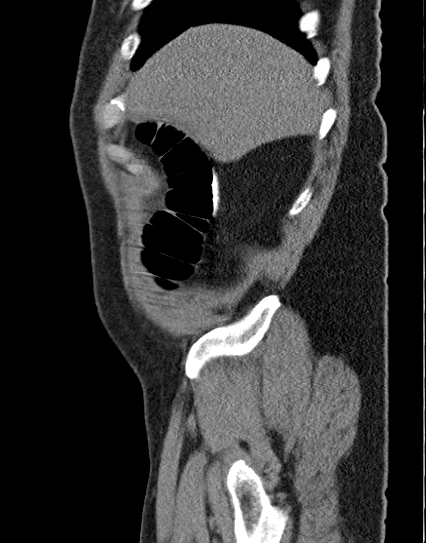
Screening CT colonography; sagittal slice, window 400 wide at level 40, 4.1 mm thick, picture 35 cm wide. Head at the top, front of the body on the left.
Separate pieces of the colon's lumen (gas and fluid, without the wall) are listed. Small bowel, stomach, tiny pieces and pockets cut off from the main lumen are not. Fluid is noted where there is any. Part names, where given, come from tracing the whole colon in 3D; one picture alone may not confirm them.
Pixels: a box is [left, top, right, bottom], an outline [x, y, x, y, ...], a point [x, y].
The fluid lies against the back wall of the bowel, so the patient is supine.
The plane lies 12 cm right of the midline. Colon lumen: 6 pieces.
| Part | Place | Width | Content |
| --- | --- | --- | --- |
| hepatic flexure | [140, 127, 154, 138] | 0.9 cm | gas |
| cecum-ascending junction | outline [159, 213, 169, 214, 199, 235, 199, 240, 195, 242, 198, 248, 195, 261, 152, 249, 146, 244, 144, 237, 147, 226, 164, 230, 163, 227, 152, 221] | 2.7 cm | gas |
| cecum near the ascending colon | outline [147, 252, 153, 252, 186, 264, 189, 266, 189, 269, 181, 278, 172, 278, 160, 275, 146, 261, 145, 255] | 1.6 cm | gas |
| hepatic flexure running into the ascending colon | outline [167, 129, 181, 136, 162, 153, 156, 149, 155, 141] | 1.2 cm | gas |
| ascending colon near the hepatic flexure | [164, 140, 217, 216] | 3.1 cm | fluid fills about 10%, tagged (320 HU), up to 7 mm deep, fluid at [209, 175, 217, 213] |
| ascending colon near the cecum | [180, 215, 206, 230] | 0.7 cm | gas |